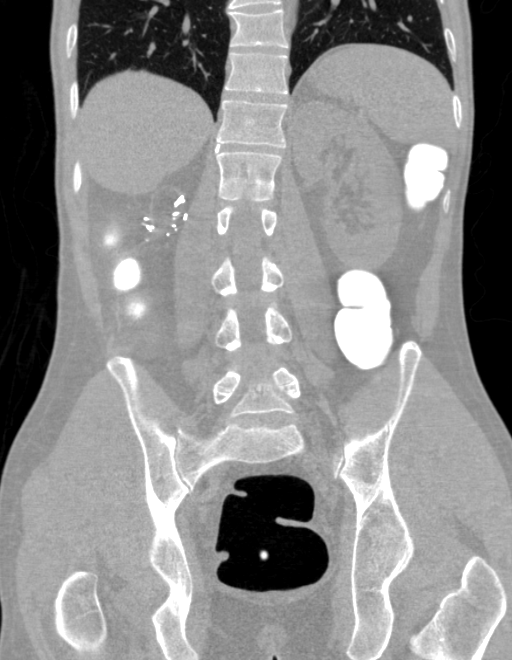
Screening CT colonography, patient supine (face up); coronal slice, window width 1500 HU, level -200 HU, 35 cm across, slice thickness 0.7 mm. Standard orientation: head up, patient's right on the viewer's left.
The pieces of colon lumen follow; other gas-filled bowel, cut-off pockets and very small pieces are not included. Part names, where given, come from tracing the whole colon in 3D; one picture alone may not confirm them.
Boxes give (left top right bottom), outlines (x y x y ...) and points (x y), in pixels.
4 separate pieces of colon lumen.
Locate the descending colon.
On the patient's left, (335 270 392 366), 3.7 cm wide, fluid-filled, almost no gas, tagged (710 HU); on the patient's left, (405 144 446 205), 2.6 cm wide, fluid-filled, almost no gas, tagged (800 HU).
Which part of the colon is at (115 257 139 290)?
Ascending colon near the hepatic flexure, 1.6 cm wide, filled with fluid, contrast-tagged, about 1250 HU.
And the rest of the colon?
Rectum near the sigmoid colon, near the midline, (217 476 327 590), 4.6 cm wide, no fluid.